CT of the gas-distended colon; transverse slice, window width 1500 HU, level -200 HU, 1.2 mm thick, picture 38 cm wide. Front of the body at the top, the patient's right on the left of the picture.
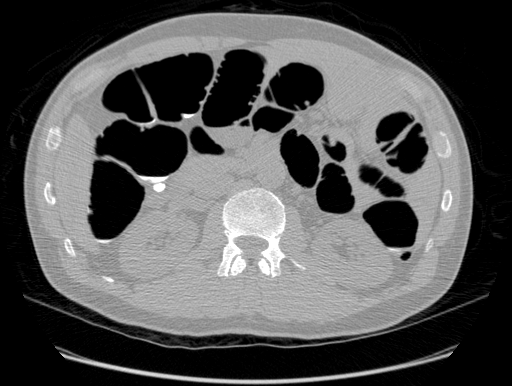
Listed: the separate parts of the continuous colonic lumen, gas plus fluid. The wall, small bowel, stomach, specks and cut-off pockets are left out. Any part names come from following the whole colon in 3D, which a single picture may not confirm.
Boxes give (left top right bottom), outlines (x y x y ...) and points (x y), in pixels.
Patient supine (face up): fluid settles along the posterior wall.
Height: about 8 cm above the iliac crests. Colon lumen: 5 pieces.
1. Ascending colon, on the patient's right: (89 161 143 243); 3.6 cm wide; a little fluid, contrast-tagged, about 350 HU, up to 4 mm deep, fluid at (97 238 112 243).
2. Ascending colon, on the patient's right: outline (119 120 138 127 140 132 162 125 176 128 184 134 186 153 178 167 164 180 160 190 152 182 142 179 125 161 108 153 96 152 97 138 102 138 105 129); 3.7 cm wide; 5% of it is fluid, tagged bright, near 820 HU, fluid at (140 174 170 190).
3. Transverse colon near the hepatic flexure, on the patient's right: outline (129 70 133 72 145 99 149 116 152 118 148 121 133 120 125 112 111 110 103 103 103 94 107 86 118 75); 2.5 cm wide; filled with gas.
4. Transverse colon, on the patient's right: (135 53 212 120); 4.0 cm wide; gas, with bright residue at its wall.
5. Descending colon, on the patient's left: (363 201 417 246); 3.1 cm wide; gas only.